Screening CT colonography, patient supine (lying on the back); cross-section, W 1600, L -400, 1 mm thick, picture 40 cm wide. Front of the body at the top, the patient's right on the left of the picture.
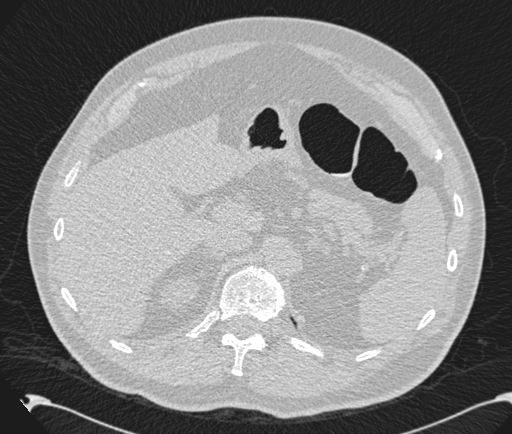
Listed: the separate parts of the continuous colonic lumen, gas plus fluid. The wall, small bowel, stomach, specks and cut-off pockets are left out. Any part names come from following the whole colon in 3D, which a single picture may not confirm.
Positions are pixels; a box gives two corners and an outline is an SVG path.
Height: about 12 cm above the top of the iliac crests. The open lumen of the colon shows in 2 places.
1. Left colic (splenic) flexure running into the transverse colon, on the patient's left: x1=299 y1=104 x2=358 y2=172; 4.0 cm wide; gas, with bright residue at its wall.
2. Descending colon running into the left colic (splenic) flexure, on the patient's left: outline M369 127L382 133L393 150L399 152L406 161L404 172L409 170L414 176L415 188L401 202H393L360 188L352 177L358 164L362 135Z; 3.7 cm wide; filled with gas.